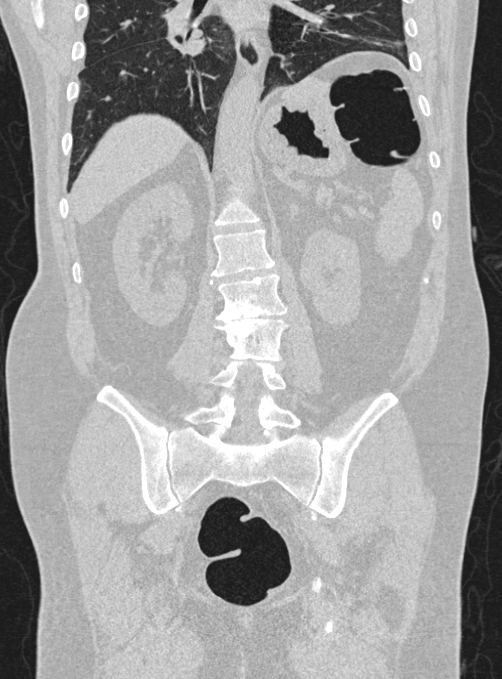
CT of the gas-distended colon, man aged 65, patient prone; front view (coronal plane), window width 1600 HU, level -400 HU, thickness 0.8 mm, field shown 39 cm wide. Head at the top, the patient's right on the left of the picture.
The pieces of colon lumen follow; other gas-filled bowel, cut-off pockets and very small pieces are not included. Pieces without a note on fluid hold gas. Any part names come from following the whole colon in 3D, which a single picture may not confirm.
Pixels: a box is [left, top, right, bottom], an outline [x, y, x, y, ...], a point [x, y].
The open lumen of the colon shows in 2 places.
1. Rectum near the sigmoid colon, across the midline: [198, 498, 290, 604]; 3.9 cm wide.
2. Descending colon running into the left colic (splenic) flexure, on the patient's left: [330, 70, 419, 165]; 4.7 cm wide.